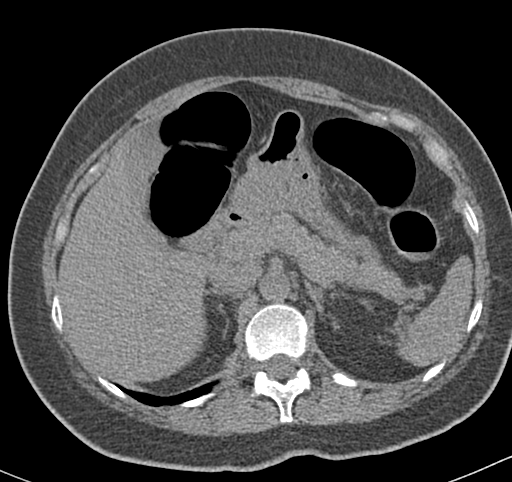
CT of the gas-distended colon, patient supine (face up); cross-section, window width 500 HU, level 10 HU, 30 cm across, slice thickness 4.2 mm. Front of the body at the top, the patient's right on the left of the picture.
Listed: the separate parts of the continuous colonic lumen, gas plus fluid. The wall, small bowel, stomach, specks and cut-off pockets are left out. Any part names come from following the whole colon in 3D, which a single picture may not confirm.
Pixels: a box is [left, top, right, bottom], an outline [x, y, x, y, ...], a point [x, y].
Height: about 13 cm above the iliac crests. The open lumen of the colon shows in 5 places.
1. Hepatic flexure running into the ascending colon, on the patient's right: [152, 148, 228, 234]; 3.8 cm wide; gas only.
2. Transverse colon running into the hepatic flexure, on the patient's right: [163, 114, 180, 140]; 0.9 cm wide; no fluid.
3. Hepatic flexure, on the patient's right: [180, 93, 249, 146]; 2.9 cm wide; no fluid.
4. Transverse colon near the splenic flexure, on the patient's left: outline [336, 120, 380, 129, 407, 148, 413, 177, 399, 202, 383, 203, 359, 180, 318, 151, 317, 132]; 3.4 cm wide; no fluid.
5. Descending colon near the splenic flexure, on the patient's left: [392, 213, 434, 259]; 2.2 cm wide; 15% of it is fluid, not tagged, about 30 HU, up to 6 mm deep, fluid at [403, 250, 428, 259].